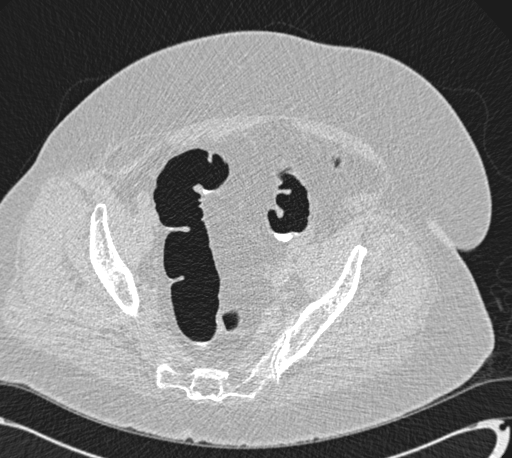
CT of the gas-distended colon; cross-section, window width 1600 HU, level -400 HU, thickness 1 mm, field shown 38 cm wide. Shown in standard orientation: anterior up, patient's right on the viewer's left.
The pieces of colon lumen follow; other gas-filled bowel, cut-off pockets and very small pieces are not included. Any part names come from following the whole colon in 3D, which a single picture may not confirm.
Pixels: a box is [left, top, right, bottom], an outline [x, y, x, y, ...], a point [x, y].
Patient supine (face up): fluid settles along the posterior wall.
The slice lies about 9 cm below the iliac crests. 3 separate pieces of colon lumen.
1. Loop of colon, on the patient's right: outline [196, 149, 205, 151, 211, 164, 213, 155, 219, 156, 228, 172, 212, 192, 202, 192, 199, 182, 191, 187, 199, 195, 200, 220, 218, 277, 215, 328, 203, 346, 183, 332, 175, 314, 171, 287, 185, 276, 170, 277, 164, 265, 168, 235, 187, 233, 191, 227, 163, 224, 154, 199, 158, 177, 167, 163]; 3.3 cm wide; under 5% fluid, tagged (320 HU), up to 4 mm deep, fluid at [202, 187, 213, 193] and [195, 341, 207, 346].
2. Loop of colon, near the midline: [223, 314, 236, 328]; 0.8 cm wide; gas only.
3. Loop of colon, near the midline: outline [284, 174, 292, 176, 304, 188, 308, 203, 305, 226, 298, 234, 287, 240, 276, 237, 268, 216, 268, 212, 272, 210, 279, 219, 284, 215, 285, 211, 276, 201, 277, 195, 289, 195, 292, 192, 289, 187, 279, 187, 283, 183, 281, 176]; 1.8 cm wide; 10% of it is fluid, contrast-tagged, about 1010 HU, up to 7 mm deep, fluid at [274, 231, 299, 240].
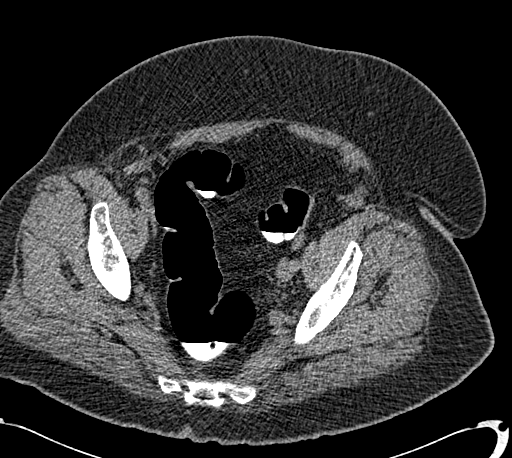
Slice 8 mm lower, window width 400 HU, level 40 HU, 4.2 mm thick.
3 separate pieces of colon lumen.
1. Loop of colon, on the patient's right: outline [206, 151, 222, 154, 228, 160, 223, 180, 225, 191, 216, 189, 214, 195, 206, 197, 191, 178, 182, 180, 203, 210, 210, 228, 210, 249, 221, 279, 206, 312, 214, 317, 225, 298, 241, 294, 251, 305, 252, 318, 240, 337, 202, 360, 185, 348, 171, 319, 170, 287, 183, 277, 167, 274, 164, 241, 168, 233, 177, 234, 180, 230, 158, 220, 155, 203, 157, 187, 173, 165, 191, 153, 197, 152, 201, 157]; 3.4 cm wide; fluid fills about 5%, contrast-tagged, about 840 HU, up to 16 mm deep, fluid at [198, 189, 215, 197] and [182, 339, 232, 360].
2. Loop of colon, near the midline: [230, 168, 240, 189]; 0.6 cm wide; no fluid.
3. Loop of colon, near the midline: outline [288, 190, 301, 192, 306, 196, 307, 203, 300, 221, 296, 224, 294, 234, 289, 238, 284, 237, 280, 241, 274, 242, 269, 240, 264, 234, 261, 217, 264, 225, 271, 218, 268, 210, 277, 205, 281, 213, 286, 215, 290, 211, 290, 205, 286, 198]; 1.8 cm wide; fluid fills about 20%, tagged (970 HU), up to 10 mm deep, fluid at [263, 230, 294, 242].
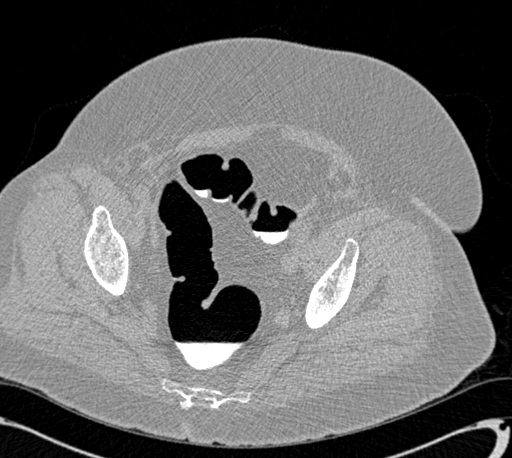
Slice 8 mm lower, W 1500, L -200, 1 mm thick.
The open lumen of the colon shows in 4 places.
1. Loop of colon, on the patient's right: outline [173, 181, 200, 207, 211, 229, 208, 250, 217, 280, 199, 305, 207, 310, 221, 290, 238, 286, 256, 296, 260, 311, 256, 327, 247, 339, 228, 358, 207, 368, 193, 367, 185, 359, 169, 325, 173, 286, 186, 279, 183, 274, 172, 274, 167, 251, 167, 237, 172, 231, 159, 212, 164, 189]; 4.2 cm wide; fluid fills about 15%, tagged bright, near 880 HU, up to 22 mm deep, fluid at [176, 340, 242, 368].
2. Loop of colon, on the patient's right: [182, 155, 251, 201]; 2.6 cm wide; fluid fills about 5%, tagged (960 HU), up to 7 mm deep, fluid at [195, 188, 209, 197].
3. Loop of colon, near the midline: [239, 193, 255, 211]; 0.7 cm wide; gas only.
4. Loop of colon, near the midline: outline [263, 202, 267, 204, 269, 209, 268, 212, 273, 217, 278, 213, 277, 206, 283, 206, 295, 214, 295, 217, 287, 224, 287, 233, 285, 237, 278, 242, 266, 242, 253, 232, 252, 226, 258, 219, 259, 209]; 2.0 cm wide; fluid fills about 30%, tagged (990 HU), up to 11 mm deep, fluid at [253, 229, 287, 243].